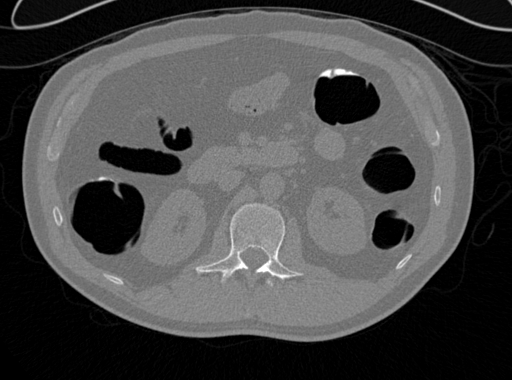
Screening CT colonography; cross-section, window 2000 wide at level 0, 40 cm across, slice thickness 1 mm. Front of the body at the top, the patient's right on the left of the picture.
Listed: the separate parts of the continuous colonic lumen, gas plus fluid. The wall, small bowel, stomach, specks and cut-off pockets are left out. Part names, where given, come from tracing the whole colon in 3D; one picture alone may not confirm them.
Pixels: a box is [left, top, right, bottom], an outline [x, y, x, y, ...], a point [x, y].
Position: prone (lying on the front), as the fluid layers on the anterior side.
The slice lies about 12 cm above the iliac crests. The open lumen of the colon shows in 4 places.
1. Ascending colon near the right colic (hepatic) flexure, on the patient's right: [72, 181, 143, 253]; 4.2 cm wide; gas, with bright residue at its wall.
2. Transverse colon, on the patient's left: [315, 69, 379, 124]; 4.0 cm wide; about 10% fluid, contrast-tagged, about 860 HU, up to 9 mm deep, fluid at [320, 69, 356, 79].
3. Transverse colon, on the patient's left: [363, 147, 414, 192]; 2.9 cm wide; filled with gas.
4. Descending colon, on the patient's left: [373, 210, 406, 248]; 2.2 cm wide; no fluid.
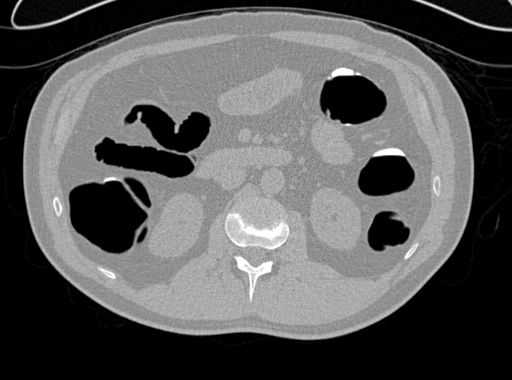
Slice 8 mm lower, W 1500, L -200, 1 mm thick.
Colon lumen: 5 pieces.
1. Ascending colon, on the patient's right: [69, 181, 146, 252]; 4.7 cm wide; gas, with bright residue at its wall.
2. Ascending colon near the cecum, on the patient's right: outline [127, 178, 133, 179, 141, 184, 146, 192, 150, 203, 149, 206, 147, 206, 136, 195, 125, 180]; 0.8 cm wide; filled with gas.
3. Transverse colon, on the patient's left: [321, 68, 385, 123]; 3.7 cm wide; about 5% fluid, contrast-tagged, about 1040 HU, fluid at [330, 68, 359, 80].
4. Transverse colon, on the patient's left: [359, 156, 413, 195]; 2.9 cm wide; gas-filled; some tagged residue lies along the wall.
5. Descending colon, on the patient's left: [368, 212, 408, 249]; 2.1 cm wide; gas only.
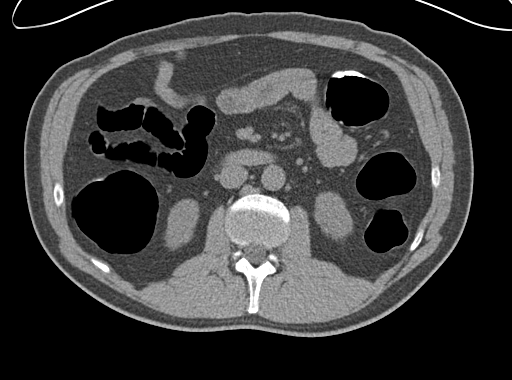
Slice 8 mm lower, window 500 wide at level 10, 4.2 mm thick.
Colon lumen: 4 pieces.
1. Ascending colon near the cecum, on the patient's right: [76, 171, 156, 252]; 4.8 cm wide; gas only.
2. Transverse colon, on the patient's left: [327, 71, 387, 124]; 3.5 cm wide; 5% of it is fluid, tagged bright, near 720 HU, fluid at [333, 71, 364, 81].
3. Transverse colon, on the patient's left: [357, 153, 414, 198]; 3.2 cm wide; gas-filled, no fluid.
4. Descending colon, on the patient's left: [365, 211, 406, 251]; 2.4 cm wide; filled with gas.